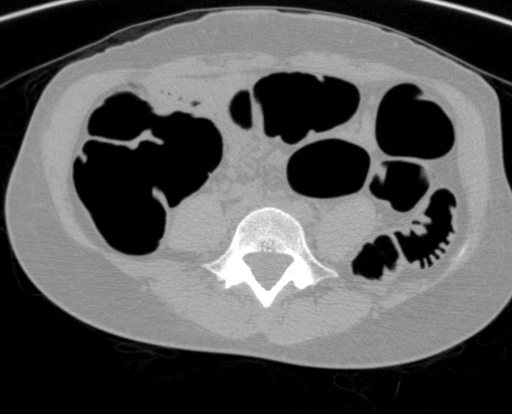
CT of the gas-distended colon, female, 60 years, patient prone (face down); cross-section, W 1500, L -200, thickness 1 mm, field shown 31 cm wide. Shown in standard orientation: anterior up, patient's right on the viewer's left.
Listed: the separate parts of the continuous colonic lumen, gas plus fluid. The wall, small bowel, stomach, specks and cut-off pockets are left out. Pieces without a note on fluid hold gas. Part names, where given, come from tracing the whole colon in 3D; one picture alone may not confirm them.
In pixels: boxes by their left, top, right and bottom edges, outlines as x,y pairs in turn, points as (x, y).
Level: at the top of the iliac crests. Colon lumen: 8 pieces.
Stretch from the ascending colon to the cecum, on the patient's right, at outline (125,93,145,102,158,117,180,112,210,121,221,142,217,164,206,172,207,177,195,190,176,204,171,206,161,189,151,187,151,196,164,211,163,231,155,248,141,254,124,252,107,241,74,180,74,163,77,158,83,164,87,161,84,146,89,141,132,151,144,141,164,143,150,127,129,139,90,133,92,114,109,98): 4.4 cm wide. Transverse colon, near the midline, at (l=231, t=92, r=250, b=127): 1.1 cm wide. Transverse colon, near the midline, at (l=254, t=73, r=358, b=143): 3.6 cm wide. Sigmoid colon, on the patient's left, at (l=288, t=139, r=368, b=197): 3.4 cm wide. Descending colon, on the patient's left, at outline (382,236,389,239,397,254,392,265,389,267,383,264,381,273,377,277,365,276,359,272,355,272,353,262,363,250,364,246,367,244,373,245,375,241): 1.6 cm wide. Sigmoid-descending junction, on the patient's left, at outline (386,162,405,162,419,167,418,176,423,179,427,187,414,204,406,210,396,209,388,199,378,197,370,188,375,178,381,185,384,183,388,169): 2.3 cm wide. Transverse colon, on the patient's left, at (l=376, t=84, r=453, b=158): 3.5 cm wide. Descending colon, on the patient's left, at outline (439,190,446,190,454,199,454,205,450,204,447,207,451,230,445,236,447,243,442,240,437,244,438,247,433,249,437,257,433,253,429,253,428,258,431,263,429,264,424,256,422,266,418,258,411,261,408,259,395,233,398,232,404,237,409,237,411,232,418,237,425,235,428,232,426,225,432,223,431,217,425,213,432,196): 1.4 cm wide.